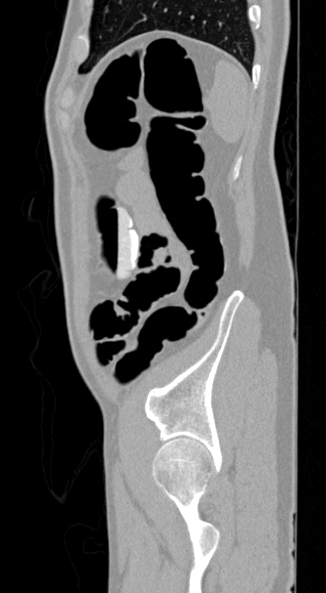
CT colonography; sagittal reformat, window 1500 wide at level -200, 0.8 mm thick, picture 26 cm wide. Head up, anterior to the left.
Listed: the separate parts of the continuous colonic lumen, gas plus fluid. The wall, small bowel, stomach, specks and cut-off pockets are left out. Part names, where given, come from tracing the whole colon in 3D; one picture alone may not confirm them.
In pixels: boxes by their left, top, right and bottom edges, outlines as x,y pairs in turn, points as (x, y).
Patient supine (lying on the back): fluid settles along the back wall.
The plane lies 11 cm left of the midline. 5 separate pieces of colon lumen.
1. Left colic (splenic) flexure running into the transverse colon: (l=85, t=53, r=140, b=150); 3.3 cm wide; gas-filled, no fluid.
2. Transverse colon: (l=97, t=198, r=138, b=276); 2.8 cm wide; fluid fills about 55%, tagged (320 HU), up to 19 mm deep, fluid at (l=115, t=207, r=138, b=276).
3. Sigmoid colon near the descending colon: outline (169,306,181,307,189,315,194,312,196,321,182,337,174,340,162,339,160,349,153,354,148,366,133,378,125,382,120,381,115,375,117,363,126,353,137,349,140,331,148,317,158,309); 2.5 cm wide; filled with gas.
4. Descending colon running into the left colic (splenic) flexure: (l=144, t=39, r=202, b=112); 4.1 cm wide; gas only.
5. Descending colon: outline (199,116,204,118,199,128,174,125,193,133,192,142,203,153,201,169,190,173,203,181,203,192,194,199,205,199,211,206,223,266,221,276,214,282,213,297,204,306,195,307,186,300,185,290,192,272,200,267,193,263,191,255,195,250,181,241,162,209,150,173,147,138,154,118); 3.8 cm wide; no fluid.